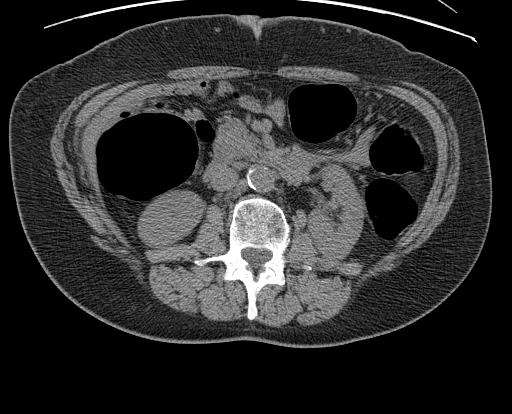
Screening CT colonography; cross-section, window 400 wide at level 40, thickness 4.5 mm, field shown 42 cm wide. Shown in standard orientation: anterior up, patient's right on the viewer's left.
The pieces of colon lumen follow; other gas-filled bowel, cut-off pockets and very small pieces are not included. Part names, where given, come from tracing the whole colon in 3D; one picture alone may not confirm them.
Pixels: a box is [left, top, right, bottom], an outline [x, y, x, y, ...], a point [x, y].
Position: prone (lying on the front), as the fluid layers on the front side.
The slice lies about 5 cm above the top of the iliac crests. The open lumen of the colon shows in 4 places.
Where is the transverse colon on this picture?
On the patient's left, [290, 69, 355, 140], 4.4 cm wide, about 10% fluid, untagged (20 HU), up to 14 mm deep, fluid at [308, 69, 335, 85]; on the patient's left, [370, 136, 417, 172], 2.9 cm wide, gas-filled, no fluid.
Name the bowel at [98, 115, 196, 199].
Cecum-ascending junction, 6.5 cm wide, filled with gas.
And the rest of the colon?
Descending colon, on the patient's left, outline [379, 180, 386, 180, 397, 185, 408, 197, 409, 211, 411, 212, 415, 208, 413, 218, 391, 237, 379, 233, 378, 224, 385, 220, 368, 203, 368, 190, 373, 183], 2.6 cm wide, gas-filled, no fluid.